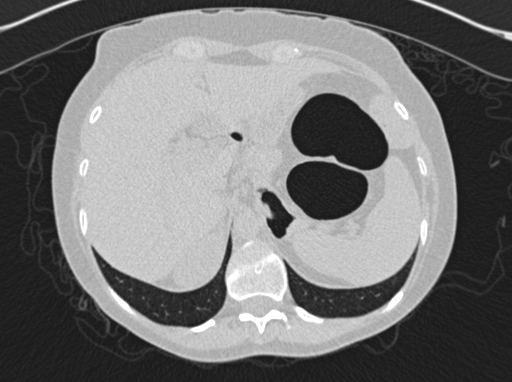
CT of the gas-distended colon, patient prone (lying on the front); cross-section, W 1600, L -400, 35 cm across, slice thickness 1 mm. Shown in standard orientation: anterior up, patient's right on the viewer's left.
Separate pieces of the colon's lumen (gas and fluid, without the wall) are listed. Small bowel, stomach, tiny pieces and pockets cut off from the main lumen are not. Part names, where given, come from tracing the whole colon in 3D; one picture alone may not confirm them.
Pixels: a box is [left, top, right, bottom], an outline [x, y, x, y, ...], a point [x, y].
Level: about 16 cm above the top of the iliac crests. 2 separate pieces of colon lumen.
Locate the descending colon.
On the patient's left, [287, 162, 366, 218], 3.8 cm wide, no fluid.
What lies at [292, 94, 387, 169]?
Left colic (splenic) flexure running into the transverse colon, 4.2 cm wide, no fluid.